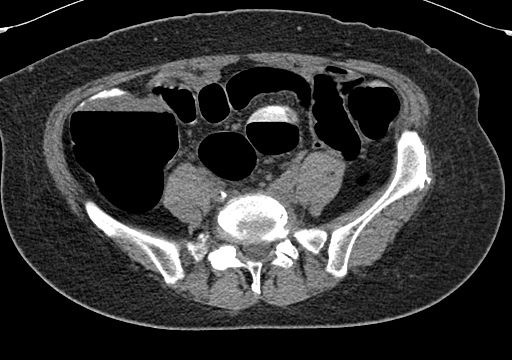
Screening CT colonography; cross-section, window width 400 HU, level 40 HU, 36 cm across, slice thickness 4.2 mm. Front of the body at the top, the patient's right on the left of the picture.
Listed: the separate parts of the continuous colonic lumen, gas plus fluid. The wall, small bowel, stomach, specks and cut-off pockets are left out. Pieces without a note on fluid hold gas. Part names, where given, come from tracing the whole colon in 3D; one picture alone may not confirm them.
Boxes give (left top right bottom), outlines (x y x y ...) and points (x y), in pixels.
The fluid lies against the front wall of the bowel, so the patient is prone.
Level: about 2 cm below the top of the iliac crests. The open lumen of the colon shows in 4 places.
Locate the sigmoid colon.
Sigmoid colon near the rectum, near the midline, (199 133 254 178), 3.0 cm wide; near the midline, (247 105 297 153), 2.9 cm wide, about 40% fluid, about 180 HU, up to 15 mm deep, fluid at (248 105 296 125).
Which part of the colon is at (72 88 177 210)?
Cecum, 5.1 cm wide, about 20% fluid, up to 19 mm deep, fluid at (74 88 167 114).
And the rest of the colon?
Sigmoid-descending junction, on the patient's left, (350 80 397 138), 3.0 cm wide, fluid fills about 15%, not tagged, about 40 HU, fluid at (353 80 390 97).